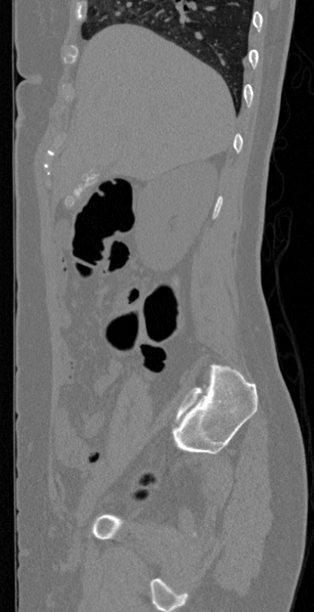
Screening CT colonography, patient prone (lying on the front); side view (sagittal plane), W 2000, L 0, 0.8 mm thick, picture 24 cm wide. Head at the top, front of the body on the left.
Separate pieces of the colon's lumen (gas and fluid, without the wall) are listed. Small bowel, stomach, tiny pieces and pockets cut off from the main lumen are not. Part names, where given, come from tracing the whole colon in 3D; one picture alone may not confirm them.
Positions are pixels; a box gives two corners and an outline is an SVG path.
The plane lies 6 cm right of the midline. 4 separate pieces of colon lumen.
1. Transverse colon running into the right colic (hepatic) flexure: outline M116 179L124 180L130 185L133 222L129 229H116L101 238V258L95 259L93 264L73 253L77 216L94 193L99 196L105 194L99 187L101 184L109 181L114 185Z; 3.0 cm wide; gas-filled, no fluid.
2. Transverse colon near the right colic (hepatic) flexure: x1=77 y1=264 x2=90 y2=274; 0.7 cm wide; filled with gas.
3. Cecum: x1=107 y1=313 x2=137 y2=348; 2.2 cm wide; no fluid.
4. Cecum: x1=144 y1=287 x2=176 y2=340; 2.5 cm wide; gas-filled, no fluid.